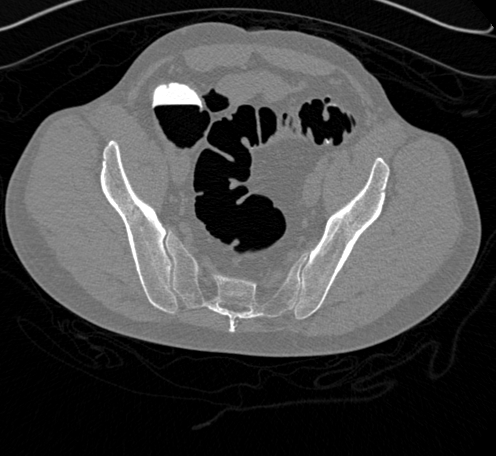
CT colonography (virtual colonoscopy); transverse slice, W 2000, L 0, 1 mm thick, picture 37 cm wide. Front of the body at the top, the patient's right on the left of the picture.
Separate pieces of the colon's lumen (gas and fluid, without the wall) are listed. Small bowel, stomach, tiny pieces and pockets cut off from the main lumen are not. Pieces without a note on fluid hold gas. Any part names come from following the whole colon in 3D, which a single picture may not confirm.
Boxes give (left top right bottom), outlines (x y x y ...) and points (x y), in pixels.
Position: prone (lying on the front), as the fluid layers on the front side.
The slice lies about 9 cm below the iliac crests. Colon lumen: 4 pieces.
| Part | Side | Place | Width | Content |
| --- | --- | --- | --- | --- |
| cecum | on the patient's right | (153 83 209 147) | 3.3 cm | fluid fills about 35%, tagged (1090 HU), up to 20 mm deep, fluid at (153 83 200 108) |
| sigmoid colon near the rectum | near the midline | outline (243 105 254 110 258 141 251 145 246 136 240 137 250 156 249 175 243 181 228 177 228 188 247 189 235 200 236 205 251 195 270 200 280 211 285 226 269 245 239 251 235 249 240 243 237 237 224 242 197 217 196 197 204 191 195 190 194 175 205 149 235 161 207 137 213 123 222 118 231 121) | 3.6 cm | gas |
| sigmoid colon | near the midline | (259 108 275 142) | 1.2 cm | gas |
| sigmoid colon | on the patient's left | outline (315 99 320 100 322 103 321 116 323 121 326 122 330 118 328 107 337 108 348 118 350 131 347 131 345 128 343 129 339 143 334 144 334 139 331 136 328 138 324 137 321 143 317 143 309 126 303 132 302 119 299 116 299 112 305 103 310 105) | 1.6 cm | gas |